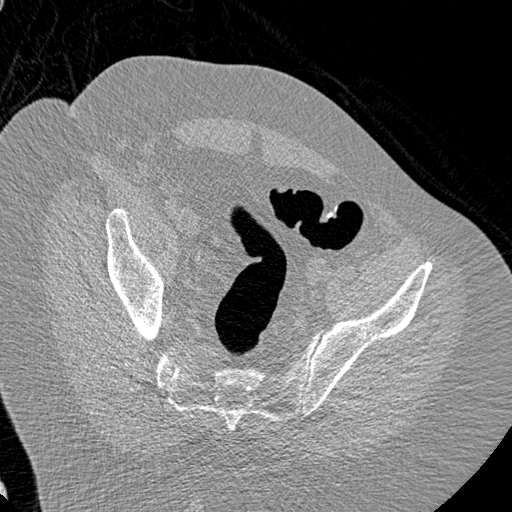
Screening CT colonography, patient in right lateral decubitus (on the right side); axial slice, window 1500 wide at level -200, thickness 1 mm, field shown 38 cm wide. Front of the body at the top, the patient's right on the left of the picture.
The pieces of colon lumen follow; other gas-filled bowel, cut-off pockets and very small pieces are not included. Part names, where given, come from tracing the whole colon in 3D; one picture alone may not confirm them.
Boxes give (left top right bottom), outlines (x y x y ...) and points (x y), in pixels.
Height: about 10 cm below the top of the iliac crests. The open lumen of the colon shows in 2 places.
1. Rectum near the sigmoid colon, near the midline: outline (237 207 270 234 286 263 283 284 268 323 259 332 257 343 240 354 227 349 215 326 220 302 236 277 250 264 262 260 259 255 248 254 233 227 231 218); 3.8 cm wide; filled with gas.
2. Sigmoid colon, on the patient's left: outline (273 189 278 193 289 189 293 194 298 190 315 193 322 202 318 219 320 223 335 219 342 202 354 202 362 212 359 229 351 241 339 249 314 246 301 234 301 220 289 227 275 215 270 201 270 191); 2.3 cm wide; gas, with bright residue at its wall.